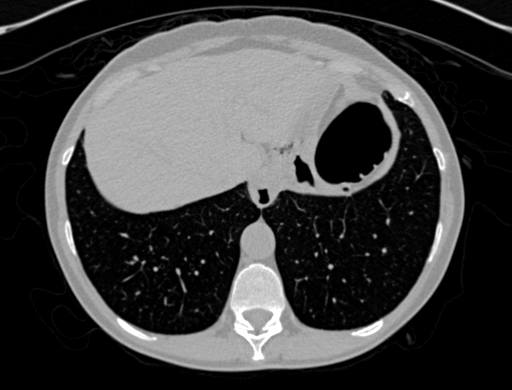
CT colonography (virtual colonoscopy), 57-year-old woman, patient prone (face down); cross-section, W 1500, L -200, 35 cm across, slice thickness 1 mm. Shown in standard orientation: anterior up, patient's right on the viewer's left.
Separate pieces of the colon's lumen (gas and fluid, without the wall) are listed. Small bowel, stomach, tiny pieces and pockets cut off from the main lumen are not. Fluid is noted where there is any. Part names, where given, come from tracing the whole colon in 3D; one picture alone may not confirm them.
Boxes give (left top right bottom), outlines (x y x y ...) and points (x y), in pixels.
Level: about 18 cm above the top of the iliac crests. Colon lumen: one piece.
1. Splenic flexure, on the patient's left: (315 102 390 182); 4.0 cm wide.